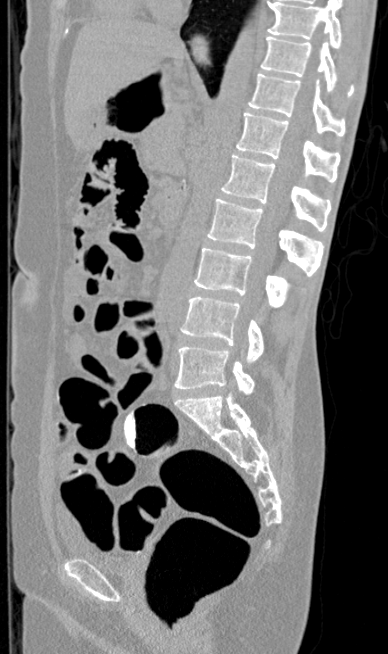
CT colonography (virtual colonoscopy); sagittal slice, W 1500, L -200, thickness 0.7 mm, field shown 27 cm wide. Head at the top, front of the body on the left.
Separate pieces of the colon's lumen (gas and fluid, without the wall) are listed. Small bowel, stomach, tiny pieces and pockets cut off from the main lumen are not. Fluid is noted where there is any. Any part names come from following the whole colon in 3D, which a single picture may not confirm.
Positions are pixels; a box gives two corners and an outline is an SVG path.
The fluid lies against the front wall of the bowel, so the patient is prone.
The plane lies in the midline. Colon lumen: 6 pieces.
1. Transverse colon: x1=60 y1=378 x2=116 y2=448; 2.6 cm wide.
2. Sigmoid colon: outline M84 474L91 475L95 480V488L102 490L112 505L113 543L109 549H102L92 542L62 497V483Z; 2.6 cm wide.
3. Sigmoid colon: outline M146 487H156L163 491L165 505L159 508L157 517H153L140 505L136 506L140 517L152 524V528L144 537L141 548H123L120 543L118 514L120 507L130 502L139 490Z; 1.9 cm wide.
4. Sigmoid colon: x1=125 y1=404 x2=177 y2=454; 3.1 cm wide; 15% of it is fluid, contrast-tagged, about 1470 HU, up to 9 mm deep, fluid at x1=125 y1=412 x2=137 y2=448.
5. Rectum: outline M186 518L208 522L244 540L249 549L242 568L229 584L199 597L191 610L170 626L148 602L146 574L156 545L166 531Z; 5.3 cm wide.
6. Sigmoid colon near the rectum: outline M186 450L210 454L239 475L258 513L259 528L255 535H244L212 515L187 510L176 501L162 481L160 470L169 458Z; 4.2 cm wide.